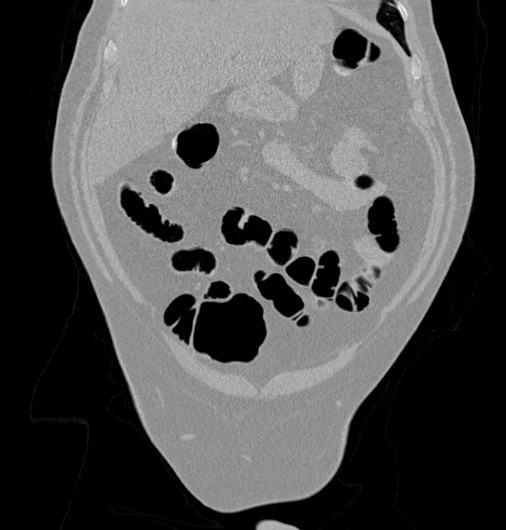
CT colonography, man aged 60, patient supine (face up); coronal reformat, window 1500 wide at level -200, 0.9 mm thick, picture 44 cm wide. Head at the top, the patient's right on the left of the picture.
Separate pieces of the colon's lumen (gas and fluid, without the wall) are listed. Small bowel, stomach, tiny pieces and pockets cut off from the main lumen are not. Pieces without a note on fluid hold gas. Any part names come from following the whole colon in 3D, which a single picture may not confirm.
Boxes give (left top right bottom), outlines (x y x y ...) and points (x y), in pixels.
The open lumen of the colon shows in 6 places.
Cecum near the ascending colon, on the patient's right, at outline (184 294 188 294 194 299 193 304 188 309 194 309 194 313 191 320 191 329 187 343 184 338 180 338 177 332 173 332 173 329 178 324 181 316 180 315 170 324 167 324 164 318 168 306 177 297): 1.5 cm wide. Transverse colon, on the patient's right, at (177 124 218 168): 3.0 cm wide. Cecum, near the midline, at (194 293 265 361): 5.0 cm wide. Sigmoid colon, near the midline, at outline (259 271 263 273 260 279 261 281 268 279 273 274 280 275 291 290 300 298 303 305 302 307 290 316 281 313 274 305 274 301 271 298 266 298 260 291 255 277 255 274): 2.1 cm wide. Splenic flexure, on the patient's left, at (333 29 366 67): 2.6 cm wide. Splenic flexure, on the patient's left, at (370 43 379 60): 0.7 cm wide.